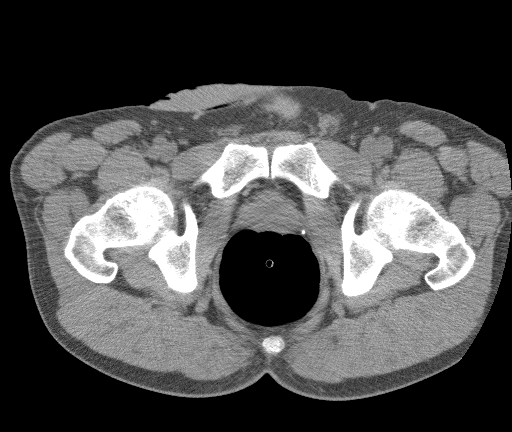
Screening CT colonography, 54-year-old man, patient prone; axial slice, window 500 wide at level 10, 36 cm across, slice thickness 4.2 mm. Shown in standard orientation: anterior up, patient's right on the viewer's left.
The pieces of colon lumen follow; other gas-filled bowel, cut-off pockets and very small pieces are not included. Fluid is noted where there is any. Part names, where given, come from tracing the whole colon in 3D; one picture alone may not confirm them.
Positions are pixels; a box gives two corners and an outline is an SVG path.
The slice lies about 17 cm below the iliac crests. The open lumen of the colon shows in one place.
1. Rectum, across the midline: x1=221 y1=231 x2=318 y2=323; 6.2 cm wide.